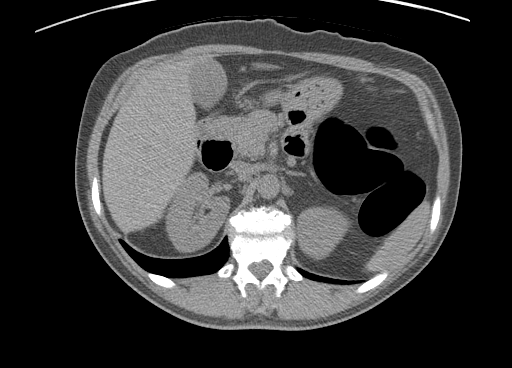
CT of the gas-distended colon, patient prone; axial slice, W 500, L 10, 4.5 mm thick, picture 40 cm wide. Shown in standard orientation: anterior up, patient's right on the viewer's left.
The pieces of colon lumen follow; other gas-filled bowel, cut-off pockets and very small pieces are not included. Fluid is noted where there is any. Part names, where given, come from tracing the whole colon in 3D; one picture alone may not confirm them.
Boxes give (left top right bottom), outlines (x y x y ...) and points (x y), in pixels.
Level: about 13 cm above the top of the iliac crests. The open lumen of the colon shows in 3 places.
1. Transverse colon, on the patient's left: outline (329 121 353 129 362 139 364 150 395 157 401 169 365 191 332 191 322 181 315 166 317 138); 4.1 cm wide.
2. Descending colon near the left colic (splenic) flexure, on the patient's left: outline (404 174 410 174 422 183 423 195 420 201 385 232 379 234 367 232 359 219 364 202 371 194); 3.1 cm wide.
3. Transverse colon, on the patient's left: (370 130 391 147); 1.1 cm wide.